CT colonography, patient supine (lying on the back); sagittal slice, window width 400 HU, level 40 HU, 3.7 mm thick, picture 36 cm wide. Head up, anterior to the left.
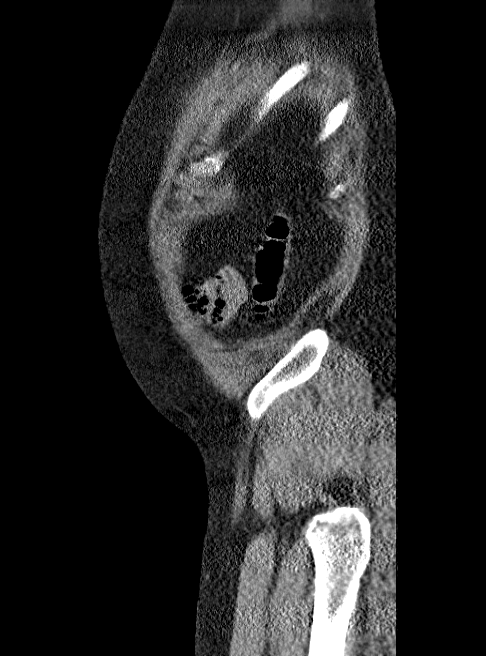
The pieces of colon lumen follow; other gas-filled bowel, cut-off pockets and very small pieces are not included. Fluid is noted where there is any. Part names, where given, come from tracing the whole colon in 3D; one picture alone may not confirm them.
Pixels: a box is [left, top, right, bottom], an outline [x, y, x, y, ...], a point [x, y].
The plane lies 15 cm left of the midline. 4 separate pieces of colon lumen.
1. Loop of colon: [254, 286, 274, 299]; 0.9 cm wide.
2. Loop of colon: [257, 251, 280, 282]; 1.6 cm wide.
3. Loop of colon: [266, 242, 282, 249]; 0.5 cm wide.
4. Loop of colon: [269, 223, 286, 237]; 0.9 cm wide.